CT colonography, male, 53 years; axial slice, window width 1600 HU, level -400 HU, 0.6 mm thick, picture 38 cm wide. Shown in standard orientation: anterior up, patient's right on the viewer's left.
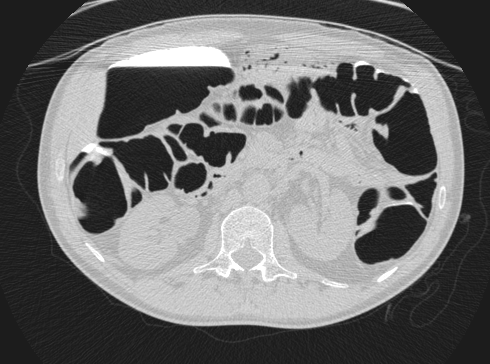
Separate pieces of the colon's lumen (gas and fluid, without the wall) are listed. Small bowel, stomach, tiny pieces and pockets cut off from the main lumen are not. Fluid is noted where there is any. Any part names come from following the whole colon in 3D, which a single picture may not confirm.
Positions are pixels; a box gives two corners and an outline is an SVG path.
Position: prone (lying on the front), as the fluid layers on the anterior side.
The slice lies about 9 cm above the iliac crests. 15 separate pieces of colon lumen.
1. Colonic loop, on the patient's right: x1=72 y1=144 x2=100 y2=165; 0.6 cm wide; 60% of it is fluid, tagged (880 HU), up to 9 mm deep, fluid at x1=82 y1=144 x2=98 y2=154.
2. Colonic loop, on the patient's right: x1=73 y1=157 x2=126 y2=232; 3.3 cm wide.
3. Colonic loop, on the patient's right: outline M189 46L219 50L229 64L230 81L208 84L207 95L188 111L176 108L174 113L147 123L136 133L101 137L98 127L105 107L109 67L146 52Z; 5.3 cm wide; about 25% fluid, contrast-tagged, about 830 HU, up to 20 mm deep, fluid at x1=109 y1=46 x2=229 y2=70.
4. Colonic loop, on the patient's right: outline M148 136L160 141L172 162L170 177L164 171L162 172L167 183L164 188L150 190L149 178L145 171L143 187L130 176L123 163L114 154V149L100 144L120 141L127 143L130 140Z; 2.7 cm wide.
5. Colonic loop, on the patient's right: x1=132 y1=190 x2=141 y2=206; 0.7 cm wide.
6. Colonic loop, on the patient's right: x1=165 y1=136 x2=185 y2=160; 0.7 cm wide.
7. Colonic loop, on the patient's right: x1=201 y1=114 x2=216 y2=126; 0.6 cm wide.
8. Colonic loop, near the midline: x1=239 y1=85 x2=261 y2=99; 0.9 cm wide.
9. Colonic loop, near the midline: x1=265 y1=87 x2=282 y2=101; 0.6 cm wide.
10. Colonic loop, on the patient's left: outline M302 79H308L310 82L308 84L309 86L307 87L310 97L305 101V104L300 115L297 117H292L289 115L288 107L286 105L291 95V86L294 83L298 88L299 83Z; 1.4 cm wide.
11. Colonic loop, on the patient's left: outline M361 61L373 68L371 75L375 81L382 73L397 77L408 86L399 84L385 107L379 110L369 107L364 115L358 113L355 104L357 95L354 91L349 97L352 115L342 114L337 102L334 103L335 112L327 109L313 84L326 76L336 79L338 66L342 63L351 65V78L355 81L358 78L355 65Z; 2.2 cm wide; a little fluid, tagged (680 HU), up to 5 mm deep, fluid at x1=355 y1=61 x2=367 y2=66.
12. Colonic loop, on the patient's left: outline M401 205L413 207L425 221L421 233L400 256L372 263L363 261L357 254L356 241L377 227V220L385 209Z; 3.3 cm wide.
13. Colonic loop, on the patient's left: outline M370 189H373L376 192V200L374 206L368 211V217L358 224V216L360 213L358 204L360 197L364 192Z; 1.2 cm wide.
14. Colonic loop, on the patient's left: outline M407 91L416 94L421 101L436 156L434 167L420 174L404 173L386 161L375 145L373 136L374 130L385 140L388 139V124L377 122L376 118L390 111Z; 3.7 cm wide.
15. Colonic loop, on the patient's left: x1=389 y1=187 x2=404 y2=198; 0.8 cm wide.
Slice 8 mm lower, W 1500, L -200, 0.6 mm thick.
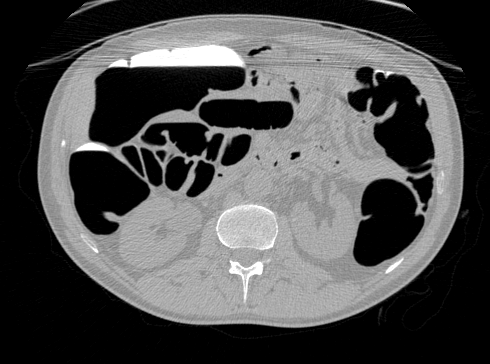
Colon lumen: 6 pieces.
1. Colonic loop, on the patient's right: outline M88 143L106 148L149 189L144 199L123 214L111 210L101 212L106 220L118 225L109 233H95L88 228L75 205L70 159L76 148Z; 4.4 cm wide; about 5% fluid, contrast-tagged, about 970 HU, up to 9 mm deep, fluid at x1=73 y1=143 x2=107 y2=153.
2. Colonic loop, on the patient's right: outline M209 45L228 47L238 55L244 74L241 85L231 89L208 87L191 109L160 112L119 144L91 139L96 79L110 64L129 61L152 50Z; 5.1 cm wide; about 25% fluid, tagged (800 HU), up to 20 mm deep, fluid at x1=108 y1=45 x2=242 y2=70.
3. Colonic loop, on the patient's right: outline M130 146L135 148L143 175L134 167L122 151L124 147Z; 0.9 cm wide.
4. Colonic loop, on the patient's right: outline M141 148L151 152L161 169V182L157 185L152 183L148 177Z; 1.1 cm wide.
5. Colonic loop, on the patient's left: outline M365 67L372 69L374 87L379 85L376 78L379 73L385 79L392 75L402 76L418 91L414 99L419 107L423 99L427 112L424 126L430 136L433 157L419 166L430 165L427 169L410 171L408 166L387 155L375 138V125L393 116L397 100L393 99L378 115L371 111V95L366 99L364 110H358L349 102V93L370 87L368 82L357 78V71Z; 3.6 cm wide; gas, with bright residue at its wall.
6. Colonic loop, on the patient's left: x1=354 y1=179 x2=423 y2=265; 3.7 cm wide.
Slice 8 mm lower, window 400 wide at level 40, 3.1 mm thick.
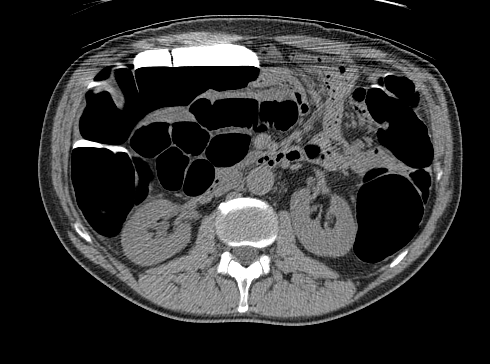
The open lumen of the colon shows in 7 places.
1. Colonic loop, on the patient's right: x1=72 y1=141 x2=133 y2=222; 3.7 cm wide; 5% of it is fluid, tagged (960 HU), up to 7 mm deep, fluid at x1=74 y1=141 x2=102 y2=149.
2. Colonic loop, on the patient's right: x1=81 y1=93 x2=133 y2=143; 3.0 cm wide.
3. Colonic loop, on the patient's right: outline M222 44L245 47L256 57V74L245 85L208 87L187 103L164 104L140 112L134 109L118 80L123 67L130 73L141 99L135 68L139 54Z; 4.2 cm wide; fluid fills about 40%, tagged (820 HU), up to 21 mm deep, fluid at x1=135 y1=44 x2=258 y2=70.
4. Colonic loop, on the patient's right: x1=137 y1=187 x2=146 y2=202; 0.6 cm wide.
5. Colonic loop, on the patient's left: x1=355 y1=176 x2=422 y2=261; 4.4 cm wide.
6. Colonic loop, on the patient's left: outline M369 92H380L387 98L400 102L421 122L431 146L428 164H409L381 141L378 132L380 130L385 135L390 128L391 119L386 117L379 121L374 118L367 103Z; 3.0 cm wide.
7. Colonic loop, on the patient's left: outline M389 76L395 78H404L412 84L413 88L411 94L413 97L416 95L415 103L412 101L409 102L405 100L387 87L386 78Z; 1.4 cm wide.